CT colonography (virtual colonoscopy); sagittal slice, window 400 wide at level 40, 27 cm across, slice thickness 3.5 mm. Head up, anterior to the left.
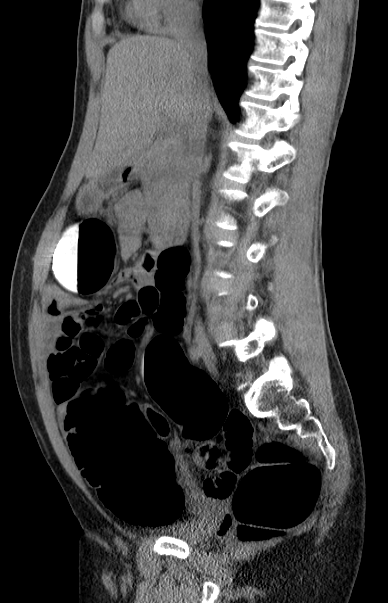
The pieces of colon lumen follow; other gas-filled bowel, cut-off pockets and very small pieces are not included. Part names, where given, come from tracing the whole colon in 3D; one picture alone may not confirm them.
Positions are pixels; a box gives two corners and an outline is an SVG path.
The fluid lies against the anterior wall of the bowel, so the patient is prone.
The plane lies 2 cm right of the midline. The open lumen of the colon shows in 6 places.
1. Loop of colon: x1=52 y1=222 x2=113 y2=291; 3.7 cm wide; 45% of it is fluid, tagged (310 HU), up to 22 mm deep, fluid at x1=52 y1=223 x2=82 y2=291.
2. Loop of colon: outline M106 390L119 391L124 398L121 407L136 408L154 438L164 444L171 456L172 480L182 497L174 519L154 525L127 520L102 500L101 482L93 485L82 473L86 465L79 467L68 439L80 431L76 423L66 426L68 406L78 399L101 398Z; 5.2 cm wide; gas-filled, no fluid.
3. Loop of colon: outline M158 337L173 340L187 364L205 374L223 397L224 418L208 437L185 435L186 421L172 417L150 392L142 366L148 348Z; 3.6 cm wide; a trace of fluid.
4. Rectum: x1=234 y1=465 x2=318 y2=526; 4.1 cm wide; no fluid.
5. Rectum: x1=241 y1=527 x2=277 y2=537; 0.7 cm wide; filled with gas.
6. Loop of colon: x1=259 y1=446 x2=296 y2=461; 1.1 cm wide; gas only.